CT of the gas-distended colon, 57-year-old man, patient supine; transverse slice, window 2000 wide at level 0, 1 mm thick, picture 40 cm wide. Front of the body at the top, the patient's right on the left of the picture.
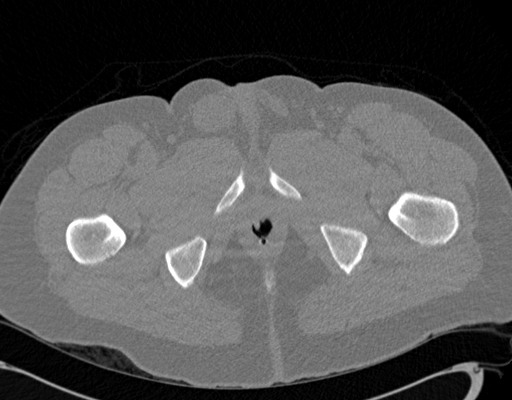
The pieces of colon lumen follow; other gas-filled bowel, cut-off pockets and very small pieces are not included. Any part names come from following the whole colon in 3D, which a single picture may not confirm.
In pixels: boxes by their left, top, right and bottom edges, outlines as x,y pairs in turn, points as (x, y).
The slice lies about 20 cm below the top of the iliac crests. Colon lumen: one piece.
| Part | Side | Place | Width | Content |
| --- | --- | --- | --- | --- |
| colonic loop | near the midline | (l=253, t=220, r=271, b=236) | 0.7 cm | filled with gas |